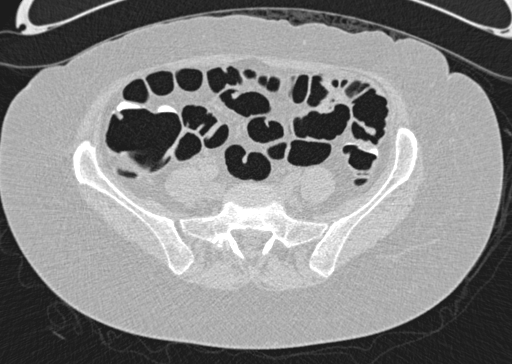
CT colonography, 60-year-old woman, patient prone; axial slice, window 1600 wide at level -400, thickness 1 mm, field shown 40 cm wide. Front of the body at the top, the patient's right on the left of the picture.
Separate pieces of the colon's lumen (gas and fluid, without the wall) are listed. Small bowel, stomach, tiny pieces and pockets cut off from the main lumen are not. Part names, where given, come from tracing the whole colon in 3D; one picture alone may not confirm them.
Positions are pixels; a box gives two corners and an outline is an SVG path.
The slice lies about 3 cm below the iliac crests. 2 separate pieces of colon lumen.
| Part | Side | Place | Width | Content |
| --- | --- | --- | --- | --- |
| cecum | on the patient's right | outline M123 102L134 104L136 110L144 109L154 115L159 113L160 107L167 106L178 118L180 129L158 161L160 165L153 170L152 164H142L134 158L135 150L116 151L107 143L106 135L112 116L120 121L124 117L118 109Z | 3.3 cm | 5% of it is fluid, tagged (750 HU), up to 7 mm deep, fluid at x1=118 y1=102 x2=136 y2=110 and x1=158 y1=106 x2=173 y2=113 |
| sigmoid-descending junction | on the patient's left | outline M345 146H355L360 151L374 155L375 158L371 161L368 168H356L349 162L351 153L349 151L344 152L343 149Z | 1.4 cm | gas-filled; some tagged residue lies along the wall |